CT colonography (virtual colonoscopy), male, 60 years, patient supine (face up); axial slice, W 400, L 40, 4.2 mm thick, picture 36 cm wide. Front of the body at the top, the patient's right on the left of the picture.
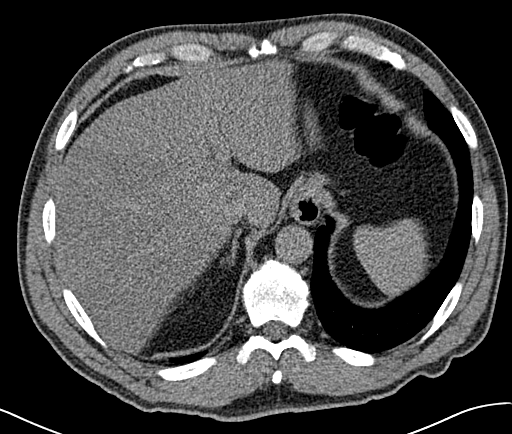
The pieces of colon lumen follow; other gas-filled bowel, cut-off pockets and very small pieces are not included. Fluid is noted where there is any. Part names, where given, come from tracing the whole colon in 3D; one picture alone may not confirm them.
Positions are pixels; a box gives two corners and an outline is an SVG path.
Level: about 19 cm above the top of the iliac crests. Colon lumen: one piece.
1. Colon, on the patient's left: outline M348 102H358L366 106L371 110L372 117L395 118L397 127L393 137L396 140V150L387 161L376 163L371 154L361 153L357 149L359 125L344 127L341 121Z; 2.6 cm wide.